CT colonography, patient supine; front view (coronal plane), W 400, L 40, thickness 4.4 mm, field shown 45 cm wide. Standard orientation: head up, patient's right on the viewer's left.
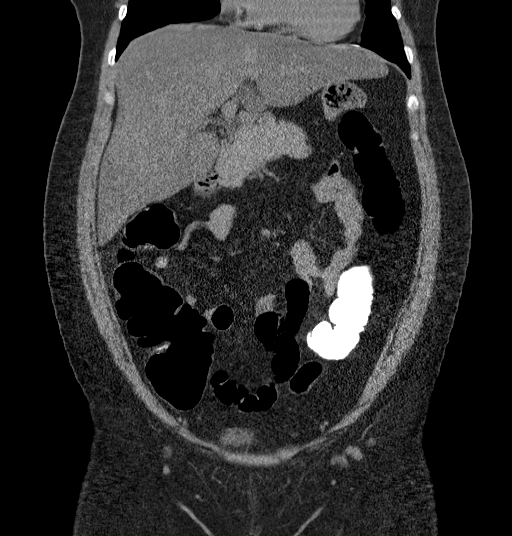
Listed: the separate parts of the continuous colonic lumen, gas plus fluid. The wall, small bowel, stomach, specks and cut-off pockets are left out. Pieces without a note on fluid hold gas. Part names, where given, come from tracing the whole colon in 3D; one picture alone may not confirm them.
In pixels: boxes by their left, top, right and bottom edges, outlines as x,y pairs in turn, points as (x, y).
The open lumen of the colon shows in 5 places.
| Part | Side | Place | Width | Content |
| --- | --- | --- | --- | --- |
| stretch from the ascending colon to the cecum | on the patient's right | outline (130,263,157,279,160,289,168,288,177,294,180,301,170,313,172,318,186,305,204,320,199,332,211,335,204,382,199,397,189,408,177,407,163,397,147,373,150,360,166,355,175,344,174,337,141,344,140,340,148,339,149,335,131,333,129,326,135,316,132,313,123,318,119,314,117,302,123,296,115,275) | 4.4 cm | gas |
| hepatic flexure | on the patient's right | outline (155,205,163,206,171,214,172,222,178,230,176,240,170,245,159,246,148,240,137,242,127,234,127,226,135,224,140,227,139,215,142,213,150,214,153,210,152,207) | 2.7 cm | gas |
| sigmoid colon | on the patient's left | outline (310,364,315,364,319,367,317,374,306,384,306,386,303,389,298,390,293,387,292,382,300,370,304,366) | 1.3 cm | gas |
| transverse colon | on the patient's left | outline (356,267,366,267,370,277,371,298,365,322,357,333,356,342,345,355,336,358,322,355,309,344,310,334,320,323,334,325,330,309,340,297,340,279,345,272) | 3.0 cm | filled with fluid, tagged (1240 HU) |
| left colic (splenic) flexure running into the transverse colon | on the patient's left | outline (351,113,361,115,370,126,371,134,379,137,380,141,374,147,381,149,379,158,385,159,392,179,396,181,395,187,399,190,402,212,387,229,382,229,376,223,377,216,364,206,364,190,369,186,364,183,356,167,356,156,362,151,358,144,349,147,341,136,343,119) | 3.0 cm | gas |